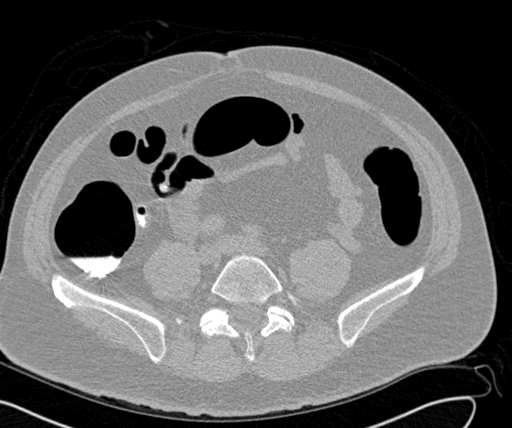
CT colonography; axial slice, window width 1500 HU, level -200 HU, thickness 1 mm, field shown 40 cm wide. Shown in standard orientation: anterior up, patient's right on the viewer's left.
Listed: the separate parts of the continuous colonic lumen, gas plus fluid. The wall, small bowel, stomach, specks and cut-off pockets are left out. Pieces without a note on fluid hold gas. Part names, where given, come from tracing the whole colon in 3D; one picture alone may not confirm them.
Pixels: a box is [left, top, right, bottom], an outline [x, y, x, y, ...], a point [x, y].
The fluid lies against the back wall of the bowel, so the patient is supine.
Height: about 2 cm below the top of the iliac crests. 3 separate pieces of colon lumen.
1. Cecum, on the patient's right: [55, 181, 134, 276]; 5.5 cm wide; about 15% fluid, contrast-tagged, about 850 HU, up to 18 mm deep, fluid at [68, 254, 120, 276].
2. Sigmoid colon, across the midline: [194, 97, 289, 155]; 3.8 cm wide.
3. Junction of the sigmoid and descending colon, on the patient's left: [364, 147, 420, 244]; 3.2 cm wide.